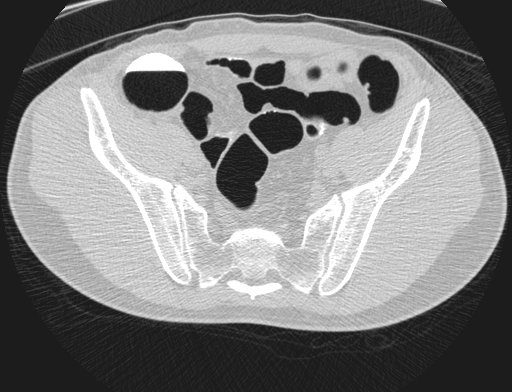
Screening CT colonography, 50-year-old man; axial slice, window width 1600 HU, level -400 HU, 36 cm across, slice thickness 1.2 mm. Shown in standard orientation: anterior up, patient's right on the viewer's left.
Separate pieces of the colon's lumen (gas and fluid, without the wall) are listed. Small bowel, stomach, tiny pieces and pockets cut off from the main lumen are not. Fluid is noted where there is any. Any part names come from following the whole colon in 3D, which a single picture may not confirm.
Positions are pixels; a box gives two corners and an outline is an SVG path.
Position: prone, as the fluid layers on the anterior side.
Level: about 9 cm below the top of the iliac crests. Colon lumen: 4 pieces.
Cecum, on the patient's right, at x1=123 y1=53 x2=186 y2=110: 3.8 cm wide, 30% of it is fluid, tagged (1350 HU), up to 15 mm deep, fluid at x1=126 y1=53 x2=183 y2=73. Sigmoid colon, near the midline, at outline M244 134L266 156L267 163L263 173L253 184L256 190L252 201L240 207L219 189L217 173L227 152Z: 2.9 cm wide. Sigmoid colon, near the midline, at x1=249 y1=112 x2=302 y2=152: 2.6 cm wide. Sigmoid colon, on the patient's left, at x1=358 y1=56 x2=397 y2=111: 2.0 cm wide.
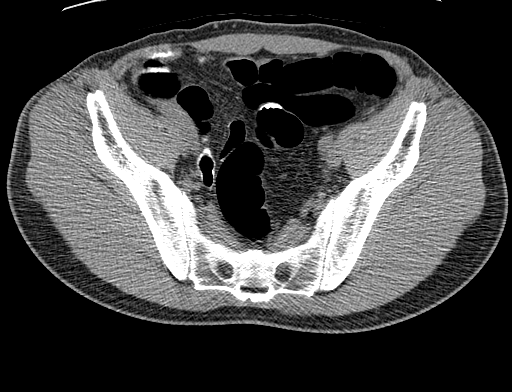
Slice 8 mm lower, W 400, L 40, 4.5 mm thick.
5 separate pieces of colon lumen.
Cecum, on the patient's right, at x1=146 y1=75 x2=173 y2=92: 1.0 cm wide. Sigmoid colon near the rectum, near the midline, at x1=217 y1=145 x2=266 y2=233: 3.0 cm wide. Sigmoid colon, near the midline, at outline M263 108L266 111H269L270 109H278L293 116L300 123L302 128L301 139L293 145L286 146L281 144L272 127L260 119L259 114Z: 1.9 cm wide, gas-filled; some tagged residue lies along the wall. Sigmoid colon, on the patient's left, at x1=274 y1=59 x2=331 y2=91: 2.1 cm wide. Sigmoid colon, on the patient's left, at x1=334 y1=53 x2=394 y2=93: 1.9 cm wide.
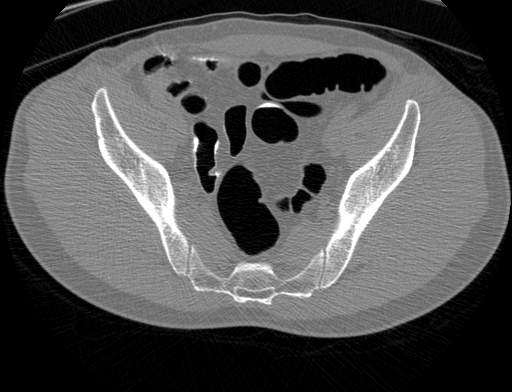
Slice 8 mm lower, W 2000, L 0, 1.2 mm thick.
Colon lumen: 5 pieces.
Upper rectum or lowest sigmoid colon, near the midline, at outline M236 166L250 172L260 193L257 202L267 208L278 227L273 244L256 253H247L238 245L218 206L220 185L227 172Z: 3.0 cm wide. Sigmoid colon, near the midline, at x1=252 y1=108 x2=297 y2=142: 2.3 cm wide, gas, with bright residue at its wall. Sigmoid colon, on the patient's left, at x1=266 y1=54 x2=385 y2=98: 2.4 cm wide. Sigmoid colon, on the patient's left, at x1=292 y1=190 x2=310 y2=211: 0.7 cm wide. Sigmoid colon, on the patient's left, at x1=303 y1=164 x2=325 y2=192: 1.3 cm wide.